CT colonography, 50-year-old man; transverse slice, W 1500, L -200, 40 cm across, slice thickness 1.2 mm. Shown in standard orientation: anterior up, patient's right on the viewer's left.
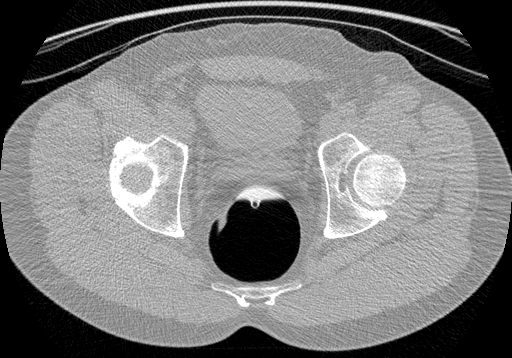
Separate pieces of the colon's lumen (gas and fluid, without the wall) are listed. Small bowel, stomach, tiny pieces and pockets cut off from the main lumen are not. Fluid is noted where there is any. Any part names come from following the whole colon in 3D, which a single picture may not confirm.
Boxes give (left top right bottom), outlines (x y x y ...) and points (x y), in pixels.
Patient prone (lying on the front): fluid settles along the front wall.
Level: about 14 cm below the top of the iliac crests. The open lumen of the colon shows in one place.
1. Rectum, across the midline: (209 189 299 281); 5.6 cm wide; under 5% fluid, tagged bright, near 400 HU, up to 9 mm deep, fluid at (259 190 283 200).